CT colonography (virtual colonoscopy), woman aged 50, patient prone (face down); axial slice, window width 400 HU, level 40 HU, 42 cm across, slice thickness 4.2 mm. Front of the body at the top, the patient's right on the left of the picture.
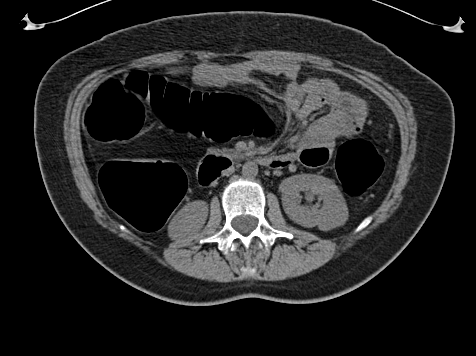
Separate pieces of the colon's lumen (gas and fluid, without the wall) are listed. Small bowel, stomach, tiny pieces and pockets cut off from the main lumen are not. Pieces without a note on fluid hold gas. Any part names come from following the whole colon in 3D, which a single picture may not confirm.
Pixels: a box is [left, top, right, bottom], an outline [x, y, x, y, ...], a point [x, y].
The slice lies about 8 cm above the top of the iliac crests. The open lumen of the colon shows in 6 places.
Transverse colon, on the patient's right, at [88, 80, 143, 139]: 4.0 cm wide. Ascending colon near the hepatic flexure, on the patient's right, at [100, 162, 186, 230]: 5.4 cm wide. Transverse colon, on the patient's right, at [129, 72, 146, 93]: 1.4 cm wide. Transverse colon, on the patient's right, at [150, 77, 164, 107]: 1.2 cm wide. Transverse colon, on the patient's right, at outline [169, 84, 188, 92, 188, 114, 194, 92, 200, 94, 202, 105, 205, 94, 209, 98, 212, 94, 231, 95, 244, 98, 257, 107, 269, 122, 270, 130, 264, 134, 255, 132, 256, 126, 253, 125, 249, 133, 241, 133, 239, 128, 237, 134, 217, 140, 208, 136, 203, 127, 199, 133, 188, 125, 186, 128, 177, 127, 163, 115]: 3.7 cm wide. Descending colon, on the patient's left, at [336, 140, 382, 186]: 3.5 cm wide.